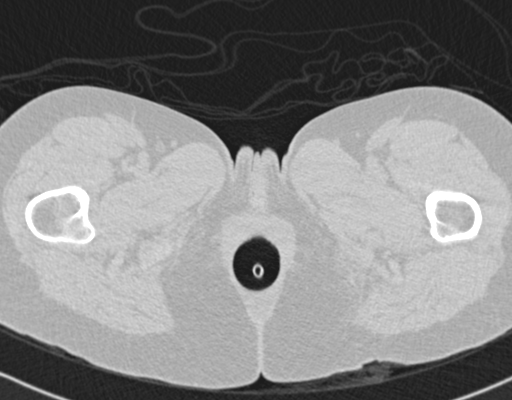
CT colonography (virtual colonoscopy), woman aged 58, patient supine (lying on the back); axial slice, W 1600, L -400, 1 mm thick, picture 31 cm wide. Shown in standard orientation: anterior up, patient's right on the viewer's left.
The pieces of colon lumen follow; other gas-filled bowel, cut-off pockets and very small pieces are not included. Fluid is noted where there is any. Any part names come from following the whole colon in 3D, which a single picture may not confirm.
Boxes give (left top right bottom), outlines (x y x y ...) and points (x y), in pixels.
The slice lies about 21 cm below the top of the iliac crests. One piece of colon lumen.
Rectum, near the midline, at (234 239 278 289): 2.8 cm wide.